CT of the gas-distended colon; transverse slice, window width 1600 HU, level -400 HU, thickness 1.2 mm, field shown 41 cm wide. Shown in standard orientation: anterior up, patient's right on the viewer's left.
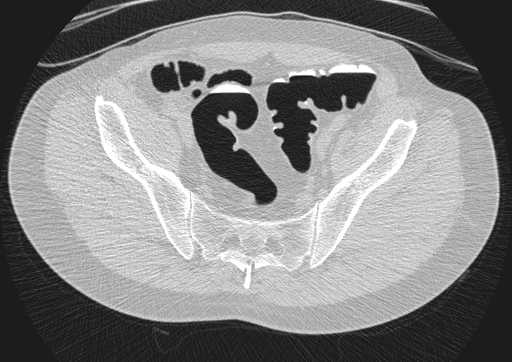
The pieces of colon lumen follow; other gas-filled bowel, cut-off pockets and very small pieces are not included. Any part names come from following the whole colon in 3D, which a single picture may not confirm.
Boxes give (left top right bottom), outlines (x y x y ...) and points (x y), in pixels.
Position: prone, as the fluid layers on the anterior side.
Level: about 8 cm below the iliac crests. The open lumen of the colon shows in 2 places.
| Part | Side | Place | Width | Content |
| --- | --- | --- | --- | --- |
| sigmoid colon near the rectum | near the midline | outline (223 85 245 89 256 104 256 117 246 128 237 125 238 117 231 109 227 117 217 114 216 120 234 137 231 149 245 151 275 186 275 196 269 202 258 203 252 191 215 172 195 135 194 108) | 2.6 cm | 5% of it is fluid, tagged bright, near 1040 HU, up to 7 mm deep, fluid at (213 85 247 93) |
| sigmoid colon | on the patient's left | outline (340 65 366 66 374 72 374 79 363 102 358 100 354 107 347 106 343 93 341 107 335 110 318 107 309 96 296 101 300 109 309 110 315 118 309 120 315 130 307 132 309 165 300 171 282 148 284 138 274 131 282 129 284 123 273 120 278 110 268 107 269 88 275 83 288 84 291 72 326 71) | 2.7 cm | about 10% fluid, contrast-tagged, about 900 HU, fluid at (289 65 374 77) |
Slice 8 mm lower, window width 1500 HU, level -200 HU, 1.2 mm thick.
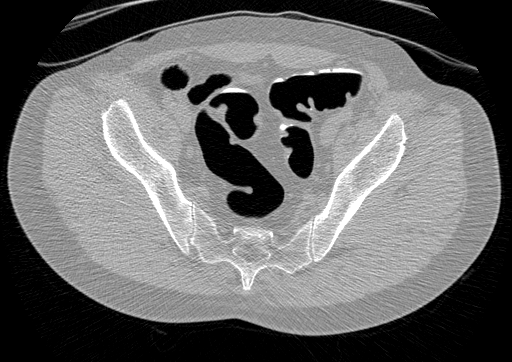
Colon lumen: 4 pieces.
| Part | Side | Place | Width | Content |
| --- | --- | --- | --- | --- |
| rectum near the sigmoid colon | near the midline | outline (202 112 226 131 230 145 248 151 280 185 283 196 278 206 260 216 242 215 231 208 227 199 231 192 247 195 253 192 253 188 231 183 209 168 195 127) | 2.9 cm | gas only |
| sigmoid colon | near the midline | outline (227 88 245 90 257 104 257 111 252 115 252 122 255 128 247 138 240 138 236 135 226 121 226 114 229 108 224 102 220 102 217 106 210 104 212 99 222 94 223 90) | 2.1 cm | 5% of it is fluid, tagged (920 HU), up to 5 mm deep, fluid at (223 88 244 93) |
| sigmoid colon | on the patient's left | outline (337 68 356 70 360 76 356 92 352 94 349 90 346 91 341 106 319 110 314 99 308 96 306 102 309 107 299 101 295 104 299 112 310 118 301 120 285 116 272 105 270 93 273 84 302 76 306 72) | 2.9 cm | fluid fills about 10%, tagged (790 HU), up to 6 mm deep, fluid at (308 68 358 75) |
| sigmoid colon | on the patient's left | outline (293 127 306 131 312 148 312 165 309 174 305 177 298 175 290 166 289 158 293 152 293 148 282 142 282 138 289 136 287 129) | 1.9 cm | gas, with bright residue at its wall |
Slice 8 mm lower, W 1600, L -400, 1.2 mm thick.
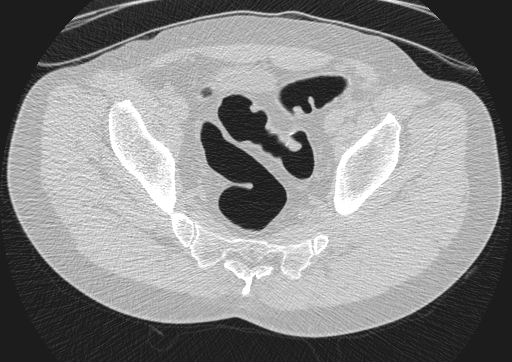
Colon lumen: 3 pieces.
| Part | Side | Place | Width | Content |
| --- | --- | --- | --- | --- |
| rectum near the sigmoid colon | near the midline | outline (204 123 215 126 226 142 251 156 283 188 284 204 262 228 243 227 222 212 219 200 225 190 231 187 250 190 254 186 250 181 231 180 208 163 201 139) | 3.1 cm | filled with gas |
| sigmoid colon | near the midline | outline (233 95 248 99 251 102 248 108 252 113 263 112 266 117 263 126 266 133 275 136 276 141 289 151 297 152 301 149 303 146 294 135 300 131 304 133 313 160 309 176 297 177 292 174 282 158 264 149 260 142 238 140 230 134 219 118 218 111 223 99) | 2.5 cm | gas-filled, no fluid |
| sigmoid colon | on the patient's left | outline (321 76 341 77 344 81 342 90 319 107 316 106 315 99 309 95 306 100 311 109 309 112 306 112 299 104 291 107 290 110 283 103 281 91 286 86) | 2.1 cm | no fluid |